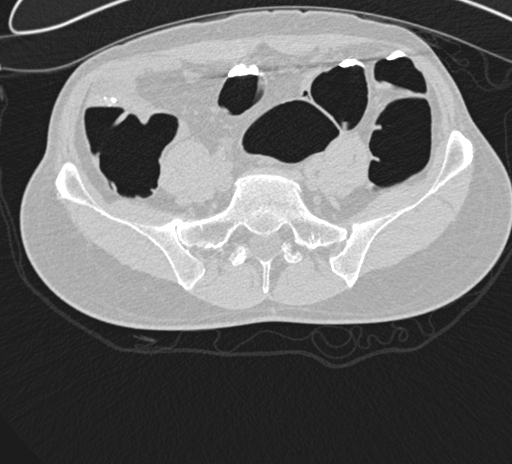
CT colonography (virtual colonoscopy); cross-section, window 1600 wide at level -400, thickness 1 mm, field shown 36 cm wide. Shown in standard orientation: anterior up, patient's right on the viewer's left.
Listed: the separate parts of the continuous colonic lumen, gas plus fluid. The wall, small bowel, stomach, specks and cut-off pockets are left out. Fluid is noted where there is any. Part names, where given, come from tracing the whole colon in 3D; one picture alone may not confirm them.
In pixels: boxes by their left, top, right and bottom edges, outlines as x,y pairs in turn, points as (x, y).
Position: prone (lying on the front), as the fluid layers on the front side.
Height: about 3 cm below the iliac crests. Colon lumen: 6 pieces.
1. Cecum, on the patient's right: outline (91,100,112,102,122,109,112,123,114,127,129,115,142,125,155,114,176,119,175,133,157,158,159,173,150,194,121,194,115,182,101,170,101,153,91,150,86,131,85,114); 4.0 cm wide; 5% of it is fluid, not tagged, about 80 HU, up to 6 mm deep, fluid at (l=87, t=100, r=116, b=108).
2. Transverse colon, near the midline: (l=218, t=65, r=259, b=114); 2.4 cm wide; 20% of it is fluid, tagged (2150 HU), up to 10 mm deep, fluid at (l=228, t=65, r=259, b=78).
3. Sigmoid colon near the rectum, near the midline: (l=243, t=101, r=338, b=162); 4.1 cm wide.
4. Transverse colon, on the patient's left: (l=311, t=60, r=366, b=128); 3.4 cm wide; fluid fills about 5%, tagged (2020 HU), up to 6 mm deep, fluid at (l=340, t=60, r=361, b=67).
5. Junction of the sigmoid and descending colon, on the patient's left: (l=369, t=98, r=430, b=186); 3.8 cm wide.
6. Sigmoid colon, on the patient's left: outline (397,51,402,52,404,57,409,59,413,67,421,74,425,84,424,92,399,86,383,79,376,79,376,63); 2.1 cm wide; 10% of it is fluid, tagged (1680 HU), up to 7 mm deep, fluid at (l=386, t=51, r=404, b=60).
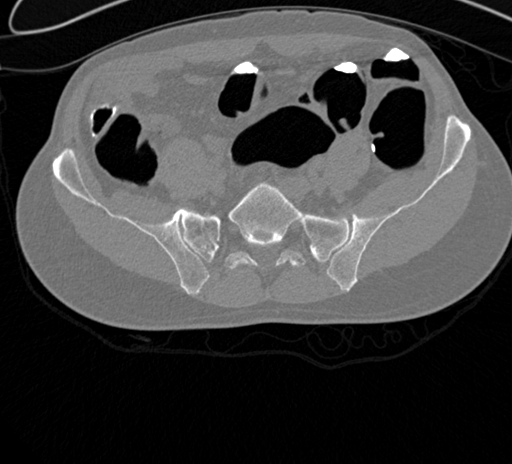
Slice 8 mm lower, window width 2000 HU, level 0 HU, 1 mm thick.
The open lumen of the colon shows in 7 places.
1. Cecum, on the patient's right: (l=93, t=109, r=111, b=132); 0.9 cm wide; gas-filled; some tagged residue lies along the wall.
2. Cecum, on the patient's right: outline (120,115,132,116,139,124,135,152,146,142,155,155,156,167,145,183,112,175,97,157,97,144); 2.6 cm wide.
3. Transverse colon, near the midline: outline (244,62,250,63,257,70,249,106,243,111,236,109,234,111,235,116,223,114,219,108,221,93,230,77,234,75,234,69); 2.0 cm wide; about 15% fluid, contrast-tagged, about 2080 HU, up to 9 mm deep, fluid at (l=233, t=62, r=257, b=74).
4. Rectosigmoid region, near the midline: (l=232, t=106, r=334, b=167); 4.0 cm wide.
5. Transverse colon, on the patient's left: outline (345,62,355,65,356,74,364,85,365,95,359,111,359,119,353,127,344,116,337,120,344,130,340,132,328,116,327,101,324,98,319,100,315,98,314,86,325,72,334,70,336,66); 2.8 cm wide; fluid fills about 10%, tagged (2290 HU), up to 8 mm deep, fluid at (l=335, t=62, r=356, b=73).
6. Junction of the sigmoid and descending colon, on the patient's left: (l=370, t=88, r=424, b=168); 3.3 cm wide.
7. Sigmoid colon, on the patient's left: (l=371, t=48, r=418, b=80); 1.8 cm wide; fluid fills about 25%, tagged (2330 HU), up to 11 mm deep, fluid at (l=383, t=48, r=408, b=62).
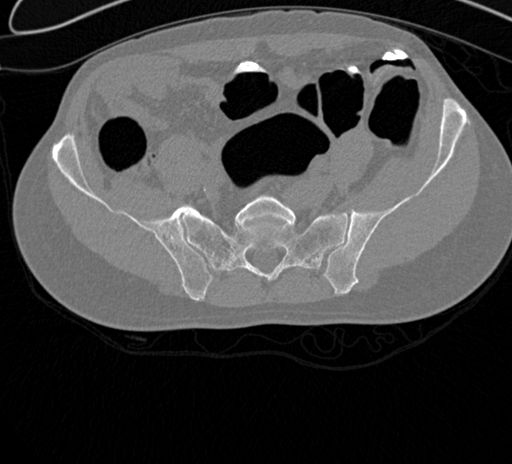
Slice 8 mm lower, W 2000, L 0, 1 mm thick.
Colon lumen: 7 pieces.
1. Cecum, on the patient's right: (l=99, t=117, r=145, b=170); 3.2 cm wide.
2. Transverse colon, near the midline: outline (246,61,253,62,262,68,267,75,267,80,276,86,277,92,273,101,248,115,232,119,223,111,220,104,227,101,224,94,225,85,236,77,235,71,239,64); 2.8 cm wide; about 15% fluid, tagged bright, near 1550 HU, up to 11 mm deep, fluid at (l=235, t=61, r=265, b=76).
3. Rectosigmoid region, near the midline: outline (286,113,311,122,327,138,327,149,316,153,299,173,273,172,245,186,236,184,222,161,227,142,248,127); 4.2 cm wide.
4. Transverse colon, on the patient's left: (l=298, t=84, r=317, b=115); 1.4 cm wide.
5. Transverse colon, on the patient's left: (l=319, t=66, r=363, b=136); 2.9 cm wide; 5% of it is fluid, contrast-tagged, about 1000 HU, up to 7 mm deep, fluid at (l=344, t=66, r=358, b=75).
6. Junction of the sigmoid and descending colon, on the patient's left: (l=369, t=76, r=418, b=143); 2.9 cm wide.
7. Sigmoid colon, on the patient's left: outline (394,50,404,52,414,68,408,64,396,65,391,63,384,63,371,71,370,66,375,61,381,60,385,53); 1.0 cm wide; about 50% fluid, contrast-tagged, about 1930 HU, up to 8 mm deep, fluid at (l=382, t=50, r=407, b=60).